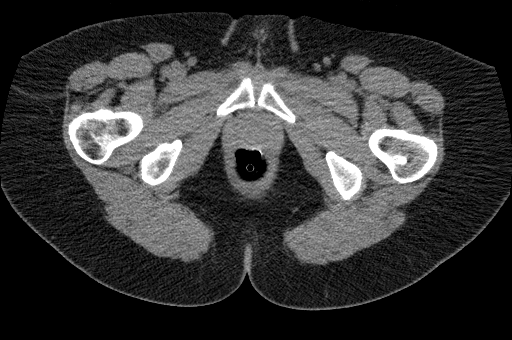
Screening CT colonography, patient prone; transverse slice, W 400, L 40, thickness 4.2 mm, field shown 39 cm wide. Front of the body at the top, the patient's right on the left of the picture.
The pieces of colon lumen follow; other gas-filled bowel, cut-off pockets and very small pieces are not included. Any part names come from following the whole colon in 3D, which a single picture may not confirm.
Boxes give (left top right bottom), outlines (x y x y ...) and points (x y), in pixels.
The slice lies about 16 cm below the iliac crests. One piece of colon lumen.
1. Rectum, near the midline: (237 151 258 166); 0.9 cm wide; gas only.